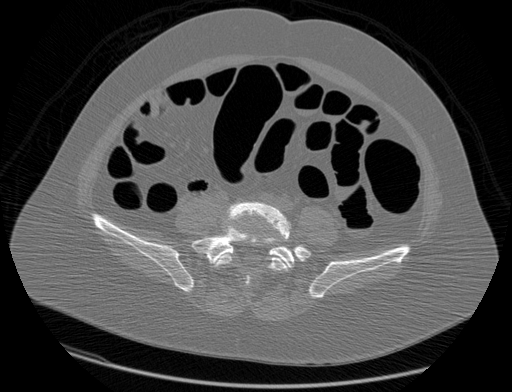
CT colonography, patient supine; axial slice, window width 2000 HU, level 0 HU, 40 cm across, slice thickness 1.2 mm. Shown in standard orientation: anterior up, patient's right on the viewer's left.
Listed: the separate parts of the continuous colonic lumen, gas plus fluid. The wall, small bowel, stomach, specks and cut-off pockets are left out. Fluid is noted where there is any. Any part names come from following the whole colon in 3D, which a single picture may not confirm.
Pixels: a box is [left, top, right, bottom], an outline [x, y, x, y, ...], a point [x, y].
Level: about 2 cm below the iliac crests. The open lumen of the colon shows in 2 places.
Sigmoid colon, near the midline, at outline [252, 65, 265, 66, 272, 71, 281, 89, 281, 99, 239, 167, 241, 178, 233, 182, 223, 176, 217, 165, 214, 127, 239, 72]: 3.8 cm wide. Sigmoid-descending junction, on the patient's left, at [365, 140, 419, 212]: 3.8 cm wide.